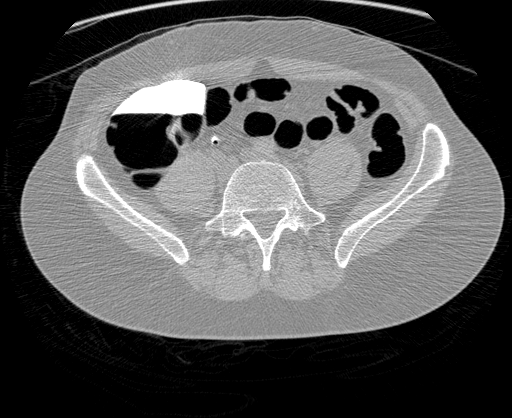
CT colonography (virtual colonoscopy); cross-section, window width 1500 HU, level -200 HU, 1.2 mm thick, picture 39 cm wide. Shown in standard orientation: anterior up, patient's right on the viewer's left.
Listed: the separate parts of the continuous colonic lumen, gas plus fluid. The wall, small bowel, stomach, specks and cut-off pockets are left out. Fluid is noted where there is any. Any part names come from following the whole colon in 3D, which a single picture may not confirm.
In pixels: boxes by their left, top, right and bottom edges, outlines as x,y pairs in turn, points as (x, y).
Patient prone (lying on the front): fluid settles along the front wall.
The slice lies about 2 cm below the iliac crests. 3 separate pieces of colon lumen.
1. Colonic loop, on the patient's right: (l=107, t=80, r=203, b=168); 3.9 cm wide; about 45% fluid, tagged bright, near 1250 HU, up to 28 mm deep, fluid at (l=113, t=80, r=203, b=116).
2. Colonic loop, on the patient's right: (l=133, t=174, r=159, b=188); 0.9 cm wide.
3. Colonic loop, on the patient's left: (l=367, t=114, r=404, b=176); 1.8 cm wide.